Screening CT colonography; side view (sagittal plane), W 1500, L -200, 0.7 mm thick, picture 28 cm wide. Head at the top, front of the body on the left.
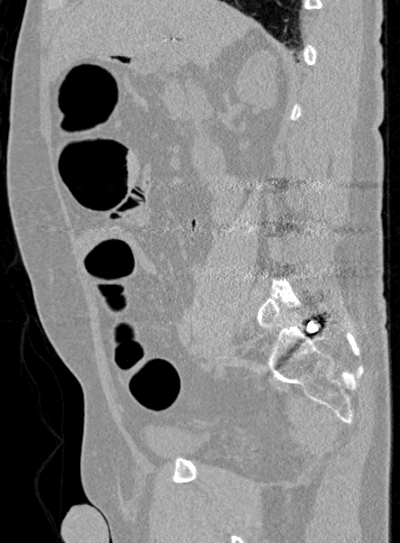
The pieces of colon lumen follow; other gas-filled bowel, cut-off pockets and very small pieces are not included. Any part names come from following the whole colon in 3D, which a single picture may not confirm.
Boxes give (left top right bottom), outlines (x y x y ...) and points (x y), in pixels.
Patient supine: fluid settles along the posterior wall.
The plane lies 4 cm right of the midline. The open lumen of the colon shows in 6 places.
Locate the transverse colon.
(59 65 117 130), 4.0 cm wide, filled with gas; (59 140 138 210), 4.5 cm wide, fluid fills about 5%, not tagged, about 90 HU, up to 11 mm deep, fluid at (124 150 138 180).
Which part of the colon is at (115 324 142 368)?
Sigmoid colon, 1.7 cm wide, no fluid.
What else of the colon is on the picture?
Sigmoid colon, (85 240 133 278), 2.7 cm wide, filled with gas.
Sigmoid colon, (99 285 124 309), 1.1 cm wide, filled with gas.
Sigmoid colon, (130 359 179 410), 3.2 cm wide, filled with gas.